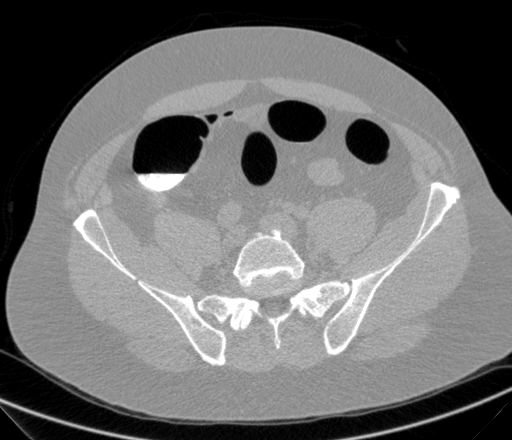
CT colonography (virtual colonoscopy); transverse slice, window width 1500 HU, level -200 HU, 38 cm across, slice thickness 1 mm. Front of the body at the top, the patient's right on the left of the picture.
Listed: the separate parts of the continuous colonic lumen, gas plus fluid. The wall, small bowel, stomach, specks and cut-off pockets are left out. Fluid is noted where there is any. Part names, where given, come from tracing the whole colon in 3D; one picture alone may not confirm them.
In pixels: boxes by their left, top, right and bottom edges, outlines as x,y pairs in turn, points as (x, y).
Position: supine (lying on the back), as the fluid layers on the back side.
The slice lies about 5 cm below the top of the iliac crests. The open lumen of the colon shows in 4 places.
1. Cecum, on the patient's right: (l=133, t=116, r=207, b=192); 4.3 cm wide; fluid fills about 20%, tagged (1260 HU), up to 18 mm deep, fluid at (l=136, t=169, r=185, b=192).
2. Sigmoid colon, near the midline: (l=242, t=133, r=275, b=184); 2.5 cm wide.
3. Sigmoid colon, on the patient's left: (l=269, t=101, r=324, b=140); 2.9 cm wide.
4. Junction of the sigmoid and descending colon, on the patient's left: (l=346, t=120, r=388, b=162); 2.7 cm wide.
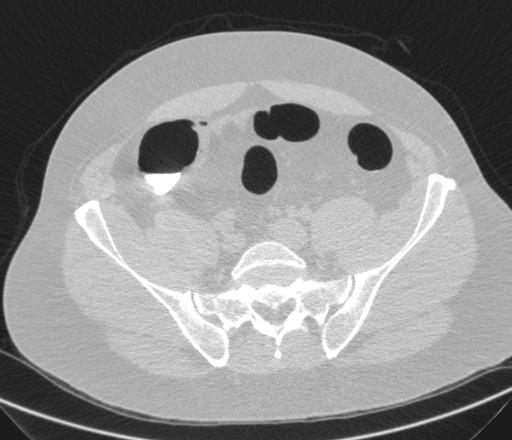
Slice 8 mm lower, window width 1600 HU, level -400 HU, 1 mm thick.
The open lumen of the colon shows in 4 places.
1. Cecum, on the patient's right: (l=139, t=120, r=197, b=197); 3.6 cm wide; 20% of it is fluid, tagged (1890 HU), up to 23 mm deep, fluid at (l=144, t=167, r=180, b=197).
2. Sigmoid colon, near the midline: (l=242, t=147, r=276, b=193); 2.4 cm wide.
3. Sigmoid colon, near the midline: (l=254, t=104, r=318, b=140); 2.6 cm wide.
4. Junction of the sigmoid and descending colon, on the patient's left: (l=349, t=124, r=391, b=169); 2.6 cm wide.
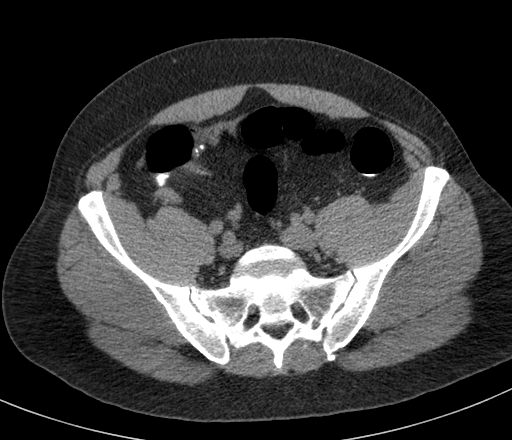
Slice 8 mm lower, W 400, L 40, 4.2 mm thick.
The open lumen of the colon shows in 5 places.
1. Cecum, on the patient's right: (l=149, t=127, r=190, b=169); 2.5 cm wide.
2. Sigmoid colon, near the midline: (l=243, t=108, r=310, b=145); 2.5 cm wide.
3. Sigmoid colon, near the midline: (l=245, t=158, r=275, b=208); 2.2 cm wide.
4. Sigmoid colon, on the patient's left: (l=308, t=133, r=339, b=150); 1.1 cm wide.
5. Junction of the sigmoid and descending colon, on the patient's left: (l=352, t=129, r=391, b=172); 2.5 cm wide.